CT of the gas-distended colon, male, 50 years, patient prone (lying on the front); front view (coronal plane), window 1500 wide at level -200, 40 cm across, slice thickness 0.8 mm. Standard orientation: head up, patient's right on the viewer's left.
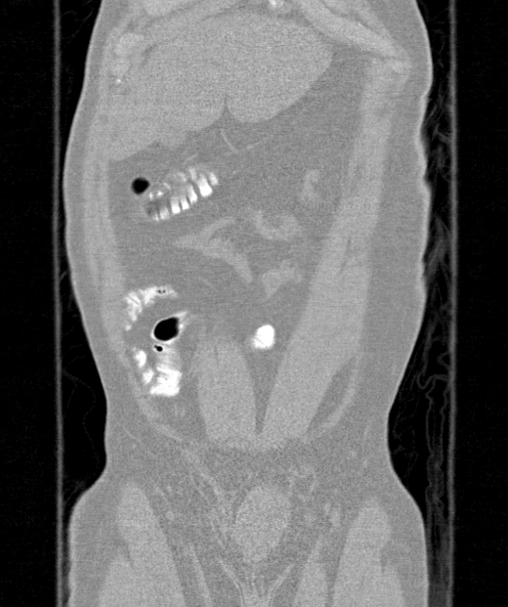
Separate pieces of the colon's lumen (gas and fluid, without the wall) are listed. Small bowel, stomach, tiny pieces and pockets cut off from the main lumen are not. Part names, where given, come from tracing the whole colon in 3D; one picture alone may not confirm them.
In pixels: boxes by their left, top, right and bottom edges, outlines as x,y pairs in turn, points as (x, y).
Colon lumen: 2 pieces.
1. Transverse colon, on the patient's right: (l=134, t=180, r=147, b=191); 0.9 cm wide; gas-filled, no fluid.
2. Transverse colon, on the patient's right: outline (193,173,215,177,216,182,211,186,208,195,198,196,188,208,177,213,170,213,165,217,162,217,157,211,155,212,152,206,156,198,149,197,148,194,166,192,173,176); 2.5 cm wide; part gas, part fluid.